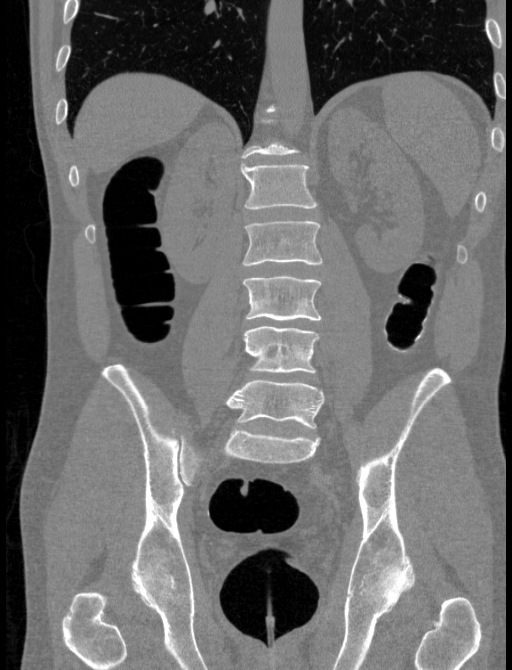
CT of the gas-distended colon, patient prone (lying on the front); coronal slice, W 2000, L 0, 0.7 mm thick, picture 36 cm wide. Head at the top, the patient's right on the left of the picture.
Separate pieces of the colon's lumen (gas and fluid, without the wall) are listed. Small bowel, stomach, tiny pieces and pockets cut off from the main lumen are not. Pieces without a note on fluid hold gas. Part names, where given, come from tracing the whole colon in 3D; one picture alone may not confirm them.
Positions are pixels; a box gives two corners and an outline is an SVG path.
The open lumen of the colon shows in 4 places.
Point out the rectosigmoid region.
Near the midline, x1=210 y1=480 x2=297 y2=532, 3.2 cm wide.
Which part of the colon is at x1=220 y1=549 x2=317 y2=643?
Rectum, 3.2 cm wide.
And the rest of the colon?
Hepatic flexure running into the ascending colon, on the patient's right, x1=103 y1=157 x2=173 y2=342, 3.6 cm wide.
Descending colon, on the patient's left, outline M413 264H423L431 268L434 280L429 286L431 296L424 317L420 321L419 331L407 347H400L389 340L387 324L396 304L413 303L409 296L399 291L405 273Z, 2.2 cm wide, gas, with bright residue at its wall.